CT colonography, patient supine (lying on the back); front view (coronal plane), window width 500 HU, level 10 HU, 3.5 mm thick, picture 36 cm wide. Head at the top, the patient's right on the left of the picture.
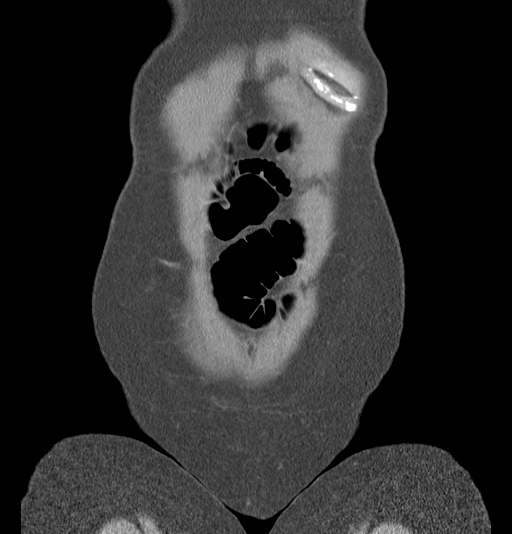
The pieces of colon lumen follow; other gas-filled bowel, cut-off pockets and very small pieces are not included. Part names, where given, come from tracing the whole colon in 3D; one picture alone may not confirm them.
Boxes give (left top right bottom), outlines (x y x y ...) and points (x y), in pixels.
3 separate pieces of colon lumen.
1. Sigmoid colon, near the midline: outline (244 178 253 178 264 184 272 192 275 201 261 221 245 223 230 237 219 237 214 231 215 206 228 212 232 207 227 196 228 191); 2.8 cm wide; no fluid.
2. Transverse colon, near the midline: outline (277 224 286 224 295 230 298 247 294 255 289 256 292 268 285 273 274 269 277 277 270 286 259 280 264 294 243 294 242 301 258 302 248 316 241 319 224 308 213 270 221 256 240 241 247 245 247 238 260 231 274 239 272 231); 3.1 cm wide; gas only.
3. Transverse colon, near the midline: (251 306 262 325); 0.7 cm wide; no fluid.